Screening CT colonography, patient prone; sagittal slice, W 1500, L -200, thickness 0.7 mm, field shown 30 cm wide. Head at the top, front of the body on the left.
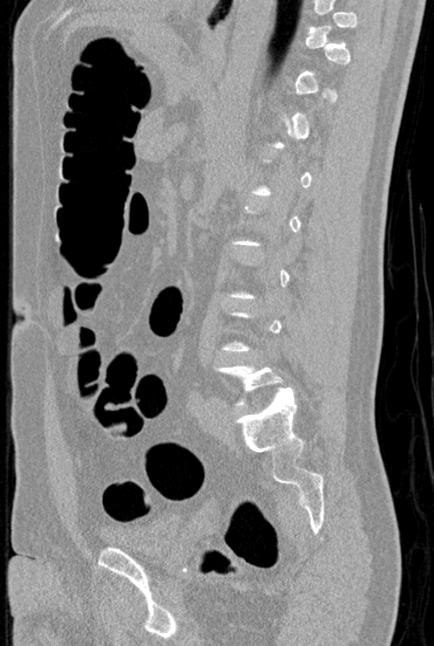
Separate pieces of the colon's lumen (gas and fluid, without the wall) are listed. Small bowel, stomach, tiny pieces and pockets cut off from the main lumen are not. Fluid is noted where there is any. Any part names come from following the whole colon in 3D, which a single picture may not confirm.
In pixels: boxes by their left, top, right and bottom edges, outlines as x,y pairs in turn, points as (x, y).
The plane lies 2 cm left of the midline. Colon lumen: 5 pieces.
Transverse colon near the left colic (splenic) flexure at outline (100,39,119,44,142,68,150,91,143,107,130,104,139,120,132,136,121,137,132,144,134,163,124,170,130,182,120,244,103,264,105,271,88,278,61,253,57,212,63,206,60,186,70,182,63,162,74,155,65,150,64,139,77,130,67,127,64,117,74,113,70,96,85,94,73,88,73,71,80,64,93,66,81,56): 4.3 cm wide, gas-filled; some tagged residue lies along the wall. Sigmoid colon at (l=103, t=482, r=148, b=520): 2.4 cm wide. Rectosigmoid region at (l=146, t=444, r=203, b=499): 3.4 cm wide. Rectum at (l=202, t=551, r=229, b=572): 1.2 cm wide. Rectum at (l=225, t=503, r=276, b=567): 3.0 cm wide.